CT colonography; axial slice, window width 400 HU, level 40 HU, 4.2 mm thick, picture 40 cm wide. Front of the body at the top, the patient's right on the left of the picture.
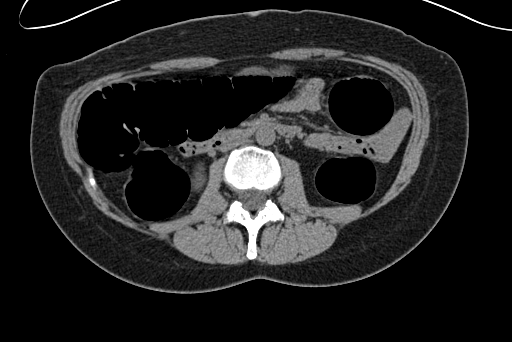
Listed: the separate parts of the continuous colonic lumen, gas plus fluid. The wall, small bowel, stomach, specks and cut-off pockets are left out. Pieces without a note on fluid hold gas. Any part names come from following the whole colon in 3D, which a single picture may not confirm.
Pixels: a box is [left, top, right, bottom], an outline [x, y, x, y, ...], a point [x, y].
Patient prone (face down): fluid settles along the front wall.
Height: about 5 cm above the top of the iliac crests. Colon lumen: 4 pieces.
1. Transverse colon near the right colic (hepatic) flexure, on the patient's right: outline [256, 66, 292, 75, 282, 92, 237, 123, 217, 126, 201, 139, 186, 127, 183, 140, 167, 138, 159, 145, 123, 119, 121, 128, 137, 140, 133, 149, 116, 154, 118, 160, 129, 158, 125, 165, 106, 169, 82, 155, 82, 110, 94, 93, 108, 101, 105, 90, 113, 92, 114, 85, 128, 85, 135, 94, 143, 83, 181, 88, 183, 82, 199, 82, 203, 89, 203, 81, 213, 78, 228, 80, 234, 93, 234, 78]; 4.4 cm wide; about 5% fluid, untagged (-10 HU), fluid at [237, 66, 292, 84].
2. Ascending colon near the right colic (hepatic) flexure, on the patient's right: [127, 151, 188, 218]; 4.0 cm wide.
3. Descending colon, on the patient's left: [316, 159, 373, 202]; 3.2 cm wide.
4. Transverse colon, on the patient's left: [330, 79, 391, 133]; 3.9 cm wide.